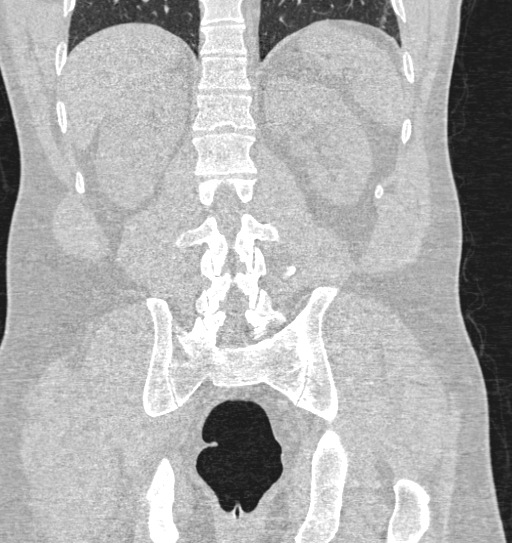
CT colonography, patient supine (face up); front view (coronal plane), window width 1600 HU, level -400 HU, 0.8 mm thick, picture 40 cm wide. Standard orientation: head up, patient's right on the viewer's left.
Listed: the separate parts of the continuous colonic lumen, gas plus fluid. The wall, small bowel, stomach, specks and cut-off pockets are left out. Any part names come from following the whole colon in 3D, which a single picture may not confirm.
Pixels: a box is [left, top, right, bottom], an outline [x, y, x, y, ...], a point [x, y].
One piece of colon lumen.
1. Rectum, near the midline: [196, 401, 282, 511]; 5.2 cm wide; gas only.